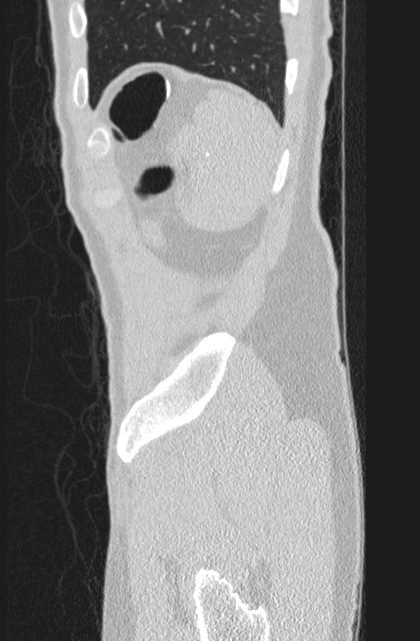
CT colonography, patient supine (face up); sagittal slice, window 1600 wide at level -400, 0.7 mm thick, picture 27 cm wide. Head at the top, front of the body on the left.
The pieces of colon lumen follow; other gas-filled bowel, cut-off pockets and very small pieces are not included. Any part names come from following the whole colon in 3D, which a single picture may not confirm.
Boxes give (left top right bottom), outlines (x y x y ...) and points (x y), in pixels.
The plane lies 11 cm left of the midline. 2 separate pieces of colon lumen.
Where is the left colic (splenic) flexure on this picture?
Outline (148 74 161 76 168 83 169 93 148 128 139 136 129 139 113 122 110 109 125 85 137 77), 2.8 cm wide, a little fluid, tagged bright, near 400 HU, up to 4 mm deep, fluid at (164 82 169 97).
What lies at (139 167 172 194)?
Descending colon, 1.5 cm wide, no fluid.